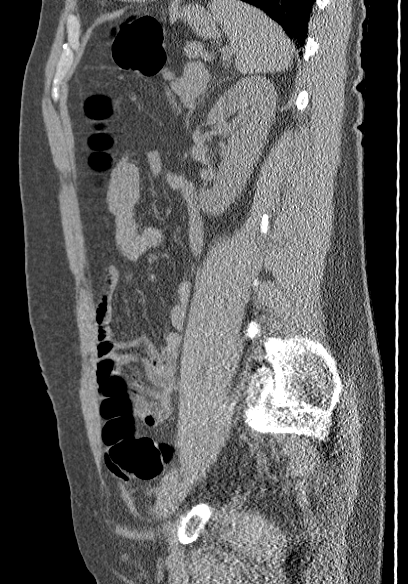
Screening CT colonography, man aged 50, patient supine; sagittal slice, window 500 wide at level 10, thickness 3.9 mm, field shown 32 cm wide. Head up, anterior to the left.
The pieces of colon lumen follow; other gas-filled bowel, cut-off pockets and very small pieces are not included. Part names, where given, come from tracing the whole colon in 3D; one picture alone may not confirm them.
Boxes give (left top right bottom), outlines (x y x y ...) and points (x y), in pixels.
The plane lies 6 cm left of the midline. The open lumen of the colon shows in 9 places.
1. Colon: (87 97 109 117); 1.6 cm wide; gas only.
2. Colon: (92 136 108 148); 1.0 cm wide; no fluid.
3. Colon: (92 154 107 167); 0.9 cm wide; no fluid.
4. Colon: (101 395 128 417); 1.4 cm wide; gas only.
5. Colon: (103 417 131 444); 1.4 cm wide; gas only.
6. Colon: (107 379 122 394); 1.1 cm wide; filled with gas.
7. Colon: outline (129 436 132 436 136 442 144 439 149 440 157 451 157 457 161 466 150 477 139 476 133 469 129 470 122 467 113 459 110 453 111 448 123 443); 2.4 cm wide; gas only.
8. Colon: (113 16 165 74); 3.0 cm wide; filled with gas.
9. Colon: (161 446 170 459); 0.6 cm wide; filled with gas.